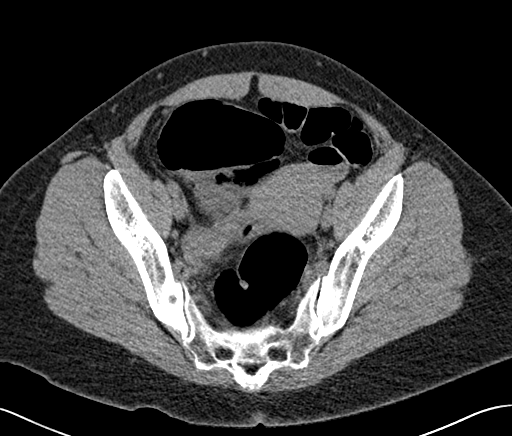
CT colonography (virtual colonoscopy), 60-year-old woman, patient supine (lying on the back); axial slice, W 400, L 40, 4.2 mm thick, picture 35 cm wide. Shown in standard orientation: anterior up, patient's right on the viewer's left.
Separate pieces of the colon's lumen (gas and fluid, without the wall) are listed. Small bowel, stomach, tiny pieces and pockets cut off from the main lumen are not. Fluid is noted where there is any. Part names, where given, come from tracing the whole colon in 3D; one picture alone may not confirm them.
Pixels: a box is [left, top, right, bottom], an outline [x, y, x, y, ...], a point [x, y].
Level: about 7 cm below the iliac crests. Colon lumen: 3 pieces.
1. Upper cecum or lowest ascending colon, on the patient's right: [159, 101, 282, 176]; 4.2 cm wide; a trace of fluid.
2. Cecum, near the midline: outline [251, 175, 252, 180, 261, 179, 256, 193, 244, 208, 234, 213, 225, 222, 213, 224, 196, 211, 192, 200, 193, 191, 206, 192, 220, 188, 227, 189, 233, 185, 235, 180]; 2.3 cm wide; fluid-filled, almost no gas, not tagged, about 30 HU.
3. Upper rectum or lowest sigmoid colon, near the midline: outline [273, 236, 300, 244, 306, 255, 305, 262, 287, 292, 250, 320, 245, 318, 239, 322, 222, 307, 218, 283, 223, 275, 231, 274, 244, 294, 251, 285, 241, 271, 245, 255, 256, 241]; 3.8 cm wide.